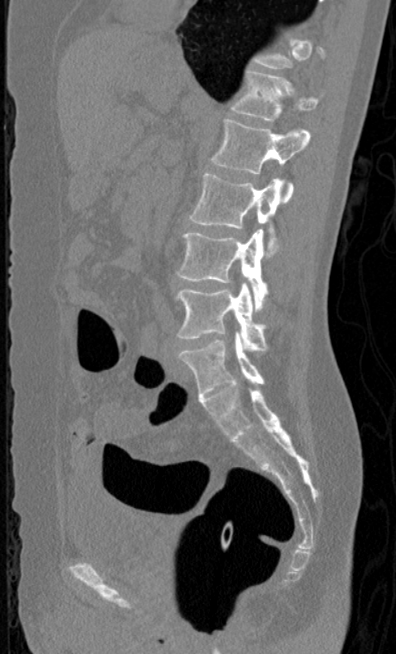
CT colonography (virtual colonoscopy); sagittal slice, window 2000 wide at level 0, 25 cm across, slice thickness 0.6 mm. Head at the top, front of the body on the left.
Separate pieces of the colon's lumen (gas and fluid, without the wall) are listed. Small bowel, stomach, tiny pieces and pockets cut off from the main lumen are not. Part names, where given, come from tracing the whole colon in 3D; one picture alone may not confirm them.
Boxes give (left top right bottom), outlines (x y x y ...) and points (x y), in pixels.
The fluid lies against the front wall of the bowel, so the patient is prone (face down).
The plane lies 1 cm left of the midline. Colon lumen: 3 pieces.
1. Transverse colon: (64 310 118 371); 2.8 cm wide; almost all gas.
2. Sigmoid colon: outline (106 444 122 449 132 459 161 467 189 461 202 463 208 468 205 487 194 505 182 512 151 511 128 505 104 485 98 487 82 465 87 449 103 451); 3.0 cm wide; about 10% fluid, not tagged, about 20 HU, up to 14 mm deep, fluid at (82 448 103 487).
3. Rectum near the sigmoid colon: outline (233 468 254 472 275 486 288 504 293 530 284 540 257 535 262 543 278 550 276 565 265 580 240 590 225 624 208 633 196 629 180 611 177 553 185 529 205 513 210 500 225 487); 5.1 cm wide; gas-filled, no fluid.